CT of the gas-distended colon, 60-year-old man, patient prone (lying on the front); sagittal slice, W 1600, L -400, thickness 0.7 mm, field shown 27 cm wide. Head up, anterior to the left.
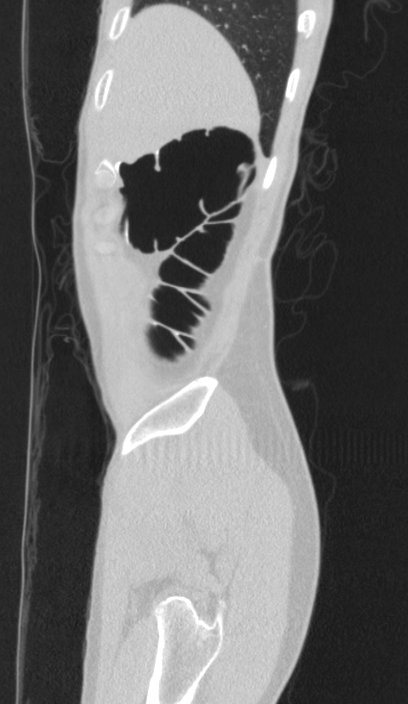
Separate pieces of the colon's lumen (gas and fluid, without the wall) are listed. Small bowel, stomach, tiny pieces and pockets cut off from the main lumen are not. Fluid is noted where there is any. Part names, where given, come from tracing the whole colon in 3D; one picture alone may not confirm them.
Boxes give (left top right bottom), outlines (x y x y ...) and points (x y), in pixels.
The plane lies 12 cm right of the midline. 6 separate pieces of colon lumen.
Transverse colon running into the hepatic flexure at outline (217 127 242 133 251 144 252 161 242 161 235 169 240 179 235 197 211 212 200 198 197 205 205 217 186 234 175 236 171 246 159 249 155 237 151 252 135 247 130 240 129 219 124 216 127 199 121 191 125 186 121 164 129 166 139 158 153 155 153 168 160 172 160 151 165 145 180 142 193 131 204 130 208 137): 4.5 cm wide, gas, with bright residue at its wall. Ascending colon near the cecum at outline (157 326 160 326 161 328 169 331 169 333 182 349 178 352 174 352 171 356 160 354 155 348 155 345 152 341 153 338 151 337 152 330 156 329): 1.4 cm wide. Ascending colon at outline (162 286 174 288 201 312 191 312 196 321 194 324 187 326 187 331 170 327 155 317 154 305 158 302 155 293): 2.2 cm wide. Ascending colon at outline (171 256 204 275 202 281 200 281 197 286 191 287 172 284 163 280 160 274 160 268 163 262): 1.6 cm wide. Ascending colon at outline (214 224 230 224 231 234 225 242 221 260 209 272 176 253 175 249 194 232 205 233 207 231 204 225): 2.3 cm wide. Ascending colon near the hepatic flexure at (209 205 239 221): 0.6 cm wide.